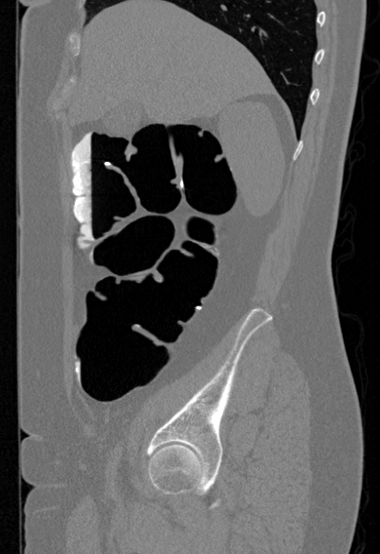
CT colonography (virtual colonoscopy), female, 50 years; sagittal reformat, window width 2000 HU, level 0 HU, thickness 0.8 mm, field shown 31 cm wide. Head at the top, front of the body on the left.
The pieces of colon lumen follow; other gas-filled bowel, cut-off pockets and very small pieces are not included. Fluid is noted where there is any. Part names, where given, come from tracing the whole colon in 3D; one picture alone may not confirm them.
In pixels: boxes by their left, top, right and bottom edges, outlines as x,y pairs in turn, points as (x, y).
Patient prone (face down): fluid settles along the front wall.
The plane lies 7 cm right of the midline. The open lumen of the colon shows in 4 places.
Transverse colon running into the right colic (hepatic) flexure at outline (156,124,196,126,200,138,206,131,217,140,221,152,213,161,224,158,231,174,231,207,211,214,189,204,180,187,184,158,169,134,175,176,169,182,180,194,176,206,165,213,147,210,129,178,105,160,104,167,121,176,135,208,113,216,102,235,79,238,71,166,76,144,89,133,125,139,128,162,138,151,135,134): 4.1 cm wide, fluid fills about 15%, tagged (740 HU), up to 20 mm deep, fluid at (l=71, t=133, r=94, b=239). Stretch from the ascending colon to the cecum at outline (186,241,216,258,211,288,199,298,200,304,193,307,185,321,176,321,181,331,173,341,165,341,133,323,133,332,166,349,166,362,147,382,114,399,93,397,82,385,81,358,77,354,77,342,88,318,88,293,106,300,96,285,107,277,113,277,117,285,122,280,140,284,151,274,155,282,162,283,164,276,157,267,169,252,194,256,182,247): 5.5 cm wide, gas-filled; some tagged residue lies along the wall. Transverse colon at outline (148,216,170,220,173,236,169,245,147,268,125,274,115,273,105,265,92,261,90,248,80,245,96,247,131,222): 3.7 cm wide, under 5% fluid, tagged bright, near 210 HU, up to 6 mm deep, fluid at (l=89, t=247, r=95, b=261). Ascending colon near the right colic (hepatic) flexure at (l=188, t=218, r=213, b=244): 1.8 cm wide.